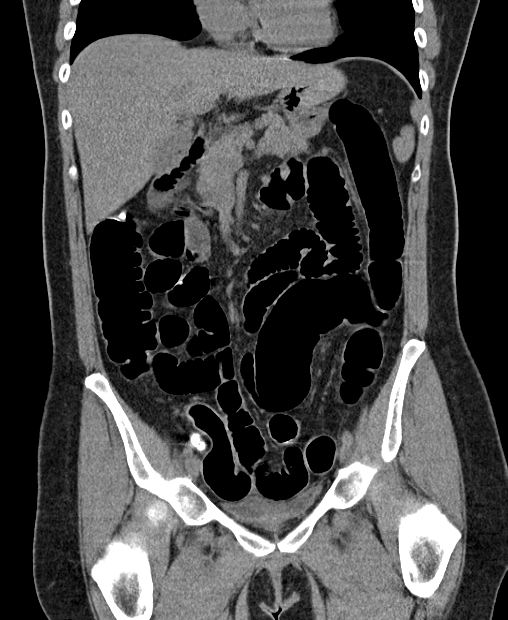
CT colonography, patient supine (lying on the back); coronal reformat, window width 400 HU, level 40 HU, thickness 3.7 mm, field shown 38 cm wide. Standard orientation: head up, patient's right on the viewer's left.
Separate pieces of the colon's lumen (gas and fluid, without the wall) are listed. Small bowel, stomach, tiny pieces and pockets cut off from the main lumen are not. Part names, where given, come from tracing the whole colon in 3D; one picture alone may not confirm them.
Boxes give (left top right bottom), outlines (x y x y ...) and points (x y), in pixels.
The open lumen of the colon shows in 9 places.
1. Ascending colon, on the patient's right: outline (108 221 129 224 139 236 139 244 132 242 130 246 140 260 131 266 140 270 133 281 141 283 138 295 147 293 150 297 149 307 139 308 140 312 149 313 140 324 154 325 155 345 143 350 144 367 134 376 128 376 124 370 133 363 132 357 111 357 105 320 99 311 102 297 96 291 91 245 96 227); 3.1 cm wide; gas only.
2. Sigmoid colon, on the patient's left: outline (342 276 356 278 364 285 365 310 356 320 345 315 317 334 307 365 309 385 299 401 287 408 268 406 258 388 256 354 269 316 281 297 300 282 328 282); 4.0 cm wide; no fluid.
3. Sigmoid colon, near the midline: (270 415 295 440); 1.6 cm wide; gas only.
4. Sigmoid colon, on the patient's left: (307 438 333 471); 1.9 cm wide; filled with gas.
5. Descending colon running into the left colic (splenic) flexure, on the patient's left: outline (339 102 361 107 382 137 400 210 403 241 397 255 377 258 371 255 372 230 367 212 346 142 337 129 338 121 331 115); 2.8 cm wide; filled with gas.
6. Sigmoid-descending junction, on the patient's left: (342 384 358 400); 1.0 cm wide; gas-filled, no fluid.
7. Sigmoid-descending junction, on the patient's left: (343 366 370 384); 1.0 cm wide; gas-filled, no fluid.
8. Sigmoid-descending junction, on the patient's left: (345 331 381 367); 2.5 cm wide; gas-filled, no fluid.
9. Descending colon, on the patient's left: (369 263 400 307); 2.1 cm wide; gas only.